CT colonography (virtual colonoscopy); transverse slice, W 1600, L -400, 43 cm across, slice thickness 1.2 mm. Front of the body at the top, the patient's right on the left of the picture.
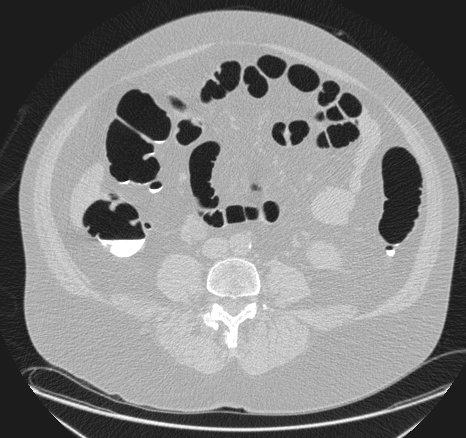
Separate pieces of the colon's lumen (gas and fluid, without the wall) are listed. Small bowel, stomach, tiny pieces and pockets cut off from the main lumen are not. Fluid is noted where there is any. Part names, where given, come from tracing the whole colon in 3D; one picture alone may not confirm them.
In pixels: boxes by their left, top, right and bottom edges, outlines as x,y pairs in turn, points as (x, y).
Patient supine (face up): fluid settles along the back wall.
Height: at the iliac crests. Colon lumen: 4 pieces.
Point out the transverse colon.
On the patient's right, (l=106, t=120, r=159, b=182), 3.4 cm wide, gas, with bright residue at its wall; on the patient's right, outline (131,90,138,90,142,94,147,94,156,106,165,112,170,125,165,138,153,139,117,113,121,99), 3.1 cm wide, gas-filled; some tagged residue lies along the wall.
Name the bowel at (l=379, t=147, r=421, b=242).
Descending colon near the sigmoid colon, 3.4 cm wide.
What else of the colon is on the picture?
Ascending colon near the hepatic flexure, on the patient's right, (l=83, t=201, r=144, b=256), 3.0 cm wide, about 25% fluid, tagged (1140 HU), up to 18 mm deep, fluid at (l=99, t=237, r=144, b=256).
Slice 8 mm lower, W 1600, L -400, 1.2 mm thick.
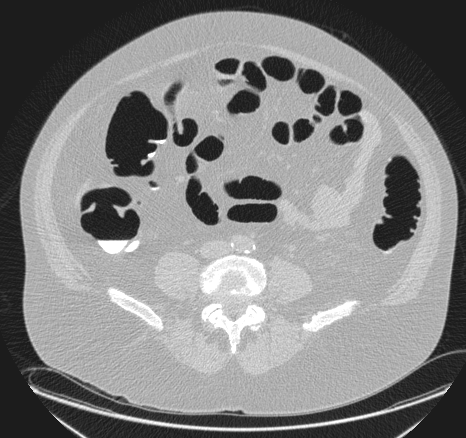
Colon lumen: 3 pieces.
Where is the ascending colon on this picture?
On the patient's right, (l=81, t=188, r=138, b=253), 3.3 cm wide, 20% of it is fluid, tagged bright, near 1040 HU, up to 17 mm deep, fluid at (l=98, t=235, r=137, b=253).
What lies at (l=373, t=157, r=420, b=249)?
Descending colon near the sigmoid colon, 2.8 cm wide.
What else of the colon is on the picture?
Transverse colon, on the patient's right, (l=106, t=92, r=166, b=175), 4.0 cm wide, gas, with bright residue at its wall.
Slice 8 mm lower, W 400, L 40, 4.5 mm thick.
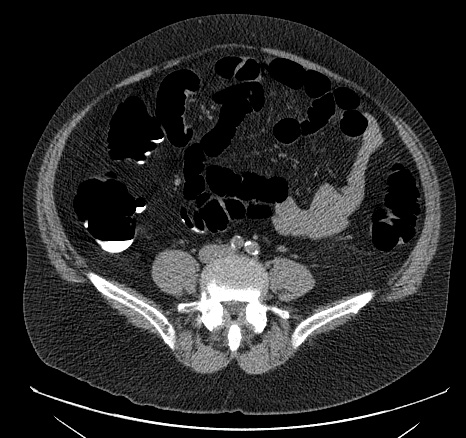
5 separate pieces of colon lumen.
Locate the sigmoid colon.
Near the midline, (l=203, t=203, r=226, b=229), 1.8 cm wide; near the midline, (l=227, t=202, r=242, b=216), 1.0 cm wide.
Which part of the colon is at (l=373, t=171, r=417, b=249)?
Sigmoid-descending junction, 2.0 cm wide.
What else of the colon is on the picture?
Ascending colon, on the patient's right, (l=75, t=180, r=134, b=252), 3.5 cm wide, about 10% fluid, contrast-tagged, about 1100 HU, up to 14 mm deep, fluid at (l=100, t=238, r=131, b=252).
Transverse colon, on the patient's right, (l=109, t=99, r=161, b=157), 3.6 cm wide, gas-filled; some tagged residue lies along the wall.